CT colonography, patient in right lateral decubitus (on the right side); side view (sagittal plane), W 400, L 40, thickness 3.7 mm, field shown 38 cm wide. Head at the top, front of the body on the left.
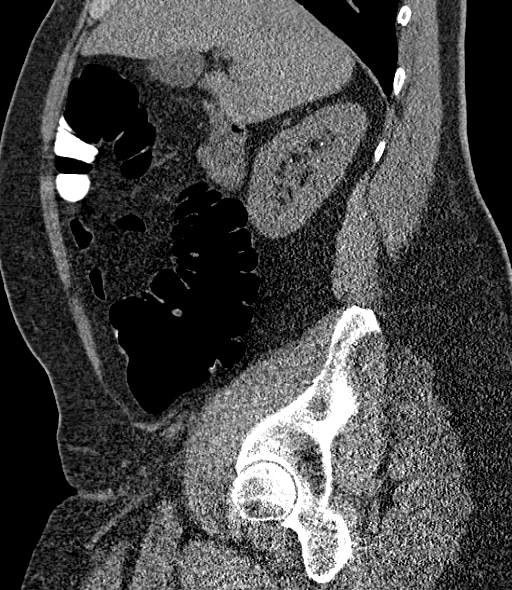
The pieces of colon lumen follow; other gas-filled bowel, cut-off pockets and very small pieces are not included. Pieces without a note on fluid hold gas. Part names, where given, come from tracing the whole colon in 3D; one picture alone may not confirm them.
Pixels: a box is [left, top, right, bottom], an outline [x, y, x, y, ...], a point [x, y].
The plane lies 8 cm right of the midline. The open lumen of the colon shows in 6 places.
1. Transverse colon running into the right colic (hepatic) flexure: outline [60, 127, 80, 141, 84, 142, 86, 145, 96, 150, 96, 152, 92, 155, 92, 159, 90, 161, 57, 153, 57, 136, 59, 133, 62, 133, 59, 130]; 1.7 cm wide; filled with fluid, contrast-tagged, about 880 HU.
2. Transverse colon near the right colic (hepatic) flexure: [56, 157, 89, 173]; 1.0 cm wide; gas, with bright residue at its wall.
3. Colon: [58, 175, 88, 199]; 1.7 cm wide; filled with fluid, tagged (1490 HU).
4. Right colic (hepatic) flexure running into the ascending colon: outline [90, 66, 108, 68, 128, 82, 136, 92, 136, 108, 145, 113, 146, 122, 152, 128, 151, 139, 124, 159, 119, 158, 115, 147, 128, 125, 111, 139, 101, 134, 94, 141, 75, 130, 66, 118, 71, 85, 77, 82, 82, 86, 82, 74]; 4.4 cm wide.
5. Stretch from the ascending colon to the cecum: outline [199, 189, 217, 196, 210, 208, 228, 198, 242, 205, 245, 222, 226, 233, 249, 234, 250, 246, 235, 252, 253, 251, 256, 263, 237, 272, 255, 276, 257, 296, 251, 303, 239, 301, 250, 316, 245, 330, 229, 340, 242, 343, 241, 355, 228, 366, 214, 358, 204, 368, 204, 381, 151, 412, 132, 392, 130, 356, 110, 310, 129, 298, 145, 303, 144, 294, 164, 305, 151, 288, 162, 271, 191, 289, 177, 269, 198, 272, 178, 259, 201, 253, 176, 255, 176, 241, 186, 237, 173, 235, 177, 225, 195, 226, 181, 220, 198, 217, 199, 210, 180, 217, 177, 210]; 6.1 cm wide.
6. Ascending colon near the right colic (hepatic) flexure: outline [144, 153, 149, 154, 149, 159, 146, 168, 141, 174, 135, 177, 130, 177, 123, 173, 122, 167, 124, 163, 131, 161, 135, 157]; 1.2 cm wide.